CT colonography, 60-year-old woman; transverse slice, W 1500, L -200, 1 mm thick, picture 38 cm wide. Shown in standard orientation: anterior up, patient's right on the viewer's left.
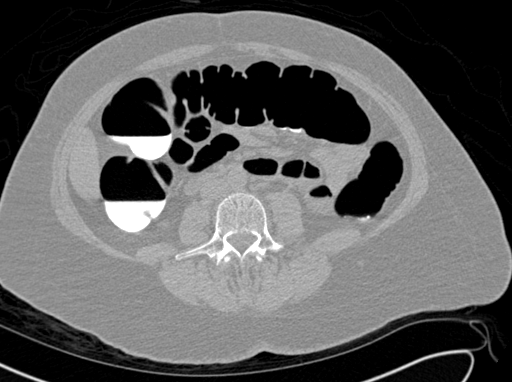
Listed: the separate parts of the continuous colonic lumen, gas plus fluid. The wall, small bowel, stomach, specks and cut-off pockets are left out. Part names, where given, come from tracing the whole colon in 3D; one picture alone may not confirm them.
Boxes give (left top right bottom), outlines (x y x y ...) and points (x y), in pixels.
Position: supine (face up), as the fluid layers on the back side.
Level: about 3 cm above the iliac crests. Colon lumen: 5 pieces.
1. Ascending colon near the cecum, on the patient's right: (100 157 165 231); 4.2 cm wide; fluid fills about 40%, tagged bright, near 820 HU, up to 25 mm deep, fluid at (104 198 165 231).
2. Transverse colon, on the patient's right: (102 78 170 159); 3.5 cm wide; fluid fills about 25%, tagged bright, near 920 HU, up to 20 mm deep, fluid at (109 133 170 159).
3. Ascending colon, on the patient's right: (154 163 171 183); 0.8 cm wide; gas only.
4. Transverse colon, across the midline: outline (259 62 278 67 279 78 290 66 310 68 310 78 315 70 329 74 333 89 348 92 367 118 366 139 332 141 301 126 277 126 264 107 262 122 240 124 237 106 234 121 225 123 215 111 210 114 211 103 205 107 202 95 195 112 181 99 184 117 176 123 172 87 182 72 189 78 196 71 202 84 207 67 218 73 227 65 232 78 238 72 246 79 246 70); 4.0 cm wide; gas-filled; some tagged residue lies along the wall.
5. Descending colon, on the patient's left: outline (380 142 391 144 401 159 401 174 394 188 384 197 376 212 366 214 368 219 360 220 355 214 338 213 335 207 338 196 346 185 358 179 364 164 371 156 371 150); 2.7 cm wide; almost all gas.
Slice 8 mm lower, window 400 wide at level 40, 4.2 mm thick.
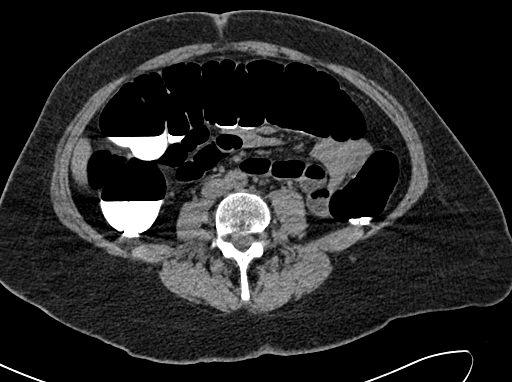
4 separate pieces of colon lumen.
1. Cecum-ascending junction, on the patient's right: outline (102 154 106 157 111 157 111 161 95 185 91 179 90 165 94 158); 1.3 cm wide; gas-filled, no fluid.
2. Transverse colon, across the midline: outline (224 61 233 64 233 72 241 65 247 75 247 66 259 61 280 65 283 74 299 64 312 68 315 77 327 75 356 108 361 133 353 136 354 125 345 139 337 139 333 126 319 135 265 115 256 125 241 125 240 115 233 124 212 123 203 105 202 121 194 125 188 110 182 111 187 129 178 140 166 138 156 157 138 157 103 131 102 113 126 84 149 106 136 82 140 77 151 81 157 75 170 96 166 69 183 64 187 70 193 64 201 78 205 64 220 67); 4.3 cm wide; about 5% fluid, tagged bright, near 780 HU, up to 20 mm deep, fluid at (107 132 181 158).
3. Ascending colon, on the patient's right: (102 165 164 236); 4.2 cm wide; 50% of it is fluid, contrast-tagged, about 940 HU, up to 29 mm deep, fluid at (102 198 162 236).
4. Descending colon, on the patient's left: outline (381 152 391 154 396 163 395 179 382 208 371 214 369 221 364 224 336 217 330 209 333 196 338 192 346 192 348 185 370 158); 2.9 cm wide; about 5% fluid, contrast-tagged, about 500 HU, up to 7 mm deep, fluid at (346 215 370 224).
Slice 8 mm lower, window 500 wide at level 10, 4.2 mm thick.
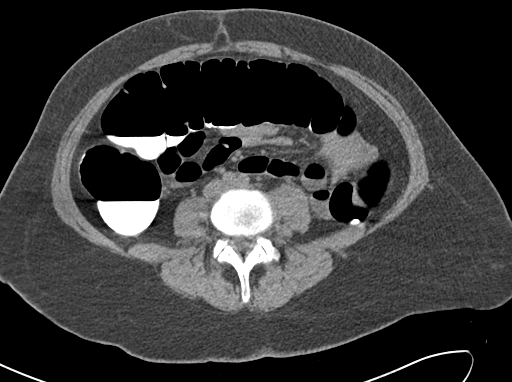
5 separate pieces of colon lumen.
1. Ascending colon near the cecum, on the patient's right: (81 147 160 234); 4.6 cm wide; 35% of it is fluid, contrast-tagged, about 980 HU, up to 27 mm deep, fluid at (98 198 157 234).
2. Transverse colon, across the midline: outline (227 59 233 61 235 68 240 62 245 63 248 71 250 63 258 60 283 64 285 70 290 65 306 68 339 96 342 105 335 126 314 130 314 109 306 125 294 119 290 123 263 120 244 124 241 120 214 124 202 114 201 127 192 128 190 121 184 119 181 124 186 132 182 139 150 159 142 157 134 147 107 136 102 117 120 93 132 94 126 86 130 79 153 72 166 90 163 67 193 62 201 73 206 62 216 60 221 64); 4.7 cm wide; fluid fills about 10%, tagged bright, near 750 HU, fluid at (107 132 183 159).
3. Descending colon, on the patient's left: outline (343 184 348 184 351 187 349 203 352 213 353 214 359 211 362 214 365 213 363 217 352 216 347 219 339 219 332 213 330 203 333 193 338 186); 1.5 cm wide; filled with gas.
4. Transverse colon, on the patient's left: (339 110 353 132); 0.9 cm wide; gas-filled, no fluid.
5. Descending colon, on the patient's left: outline (378 167 384 170 385 176 383 180 380 182 382 187 379 193 375 194 368 192 362 187 362 185 364 185 368 181 368 179 375 181 381 180 372 175 372 171); 1.0 cm wide; filled with gas.